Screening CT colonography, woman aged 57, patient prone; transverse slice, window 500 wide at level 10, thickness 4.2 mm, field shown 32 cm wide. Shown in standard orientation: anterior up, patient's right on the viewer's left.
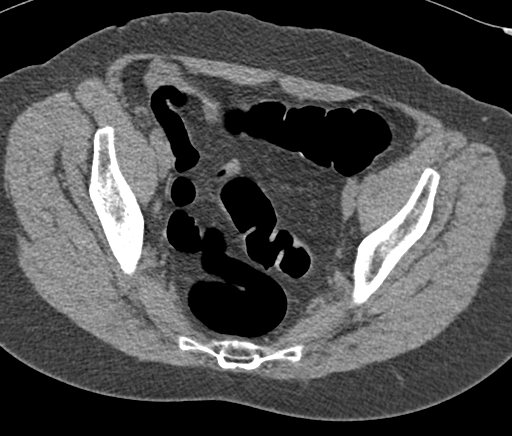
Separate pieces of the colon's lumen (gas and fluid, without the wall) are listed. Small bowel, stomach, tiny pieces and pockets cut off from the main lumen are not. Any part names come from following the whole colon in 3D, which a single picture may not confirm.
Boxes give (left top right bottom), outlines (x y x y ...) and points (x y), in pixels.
The slice lies about 9 cm below the iliac crests. The open lumen of the colon shows in 3 places.
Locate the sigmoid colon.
Sigmoid colon near the rectum, near the midline, outline (212 254 261 274 278 286 285 308 276 324 257 334 227 332 214 328 195 312 191 297 202 286 222 286 239 294 250 289 246 283 208 263 207 258), 2.7 cm wide, no fluid; near the midline, outline (236 180 253 184 270 205 274 222 266 242 272 244 284 232 291 240 290 247 295 251 302 250 308 257 307 268 300 275 293 275 281 266 287 253 286 245 276 252 272 263 266 267 264 262 251 257 247 237 258 230 259 224 253 223 241 231 223 200 225 188), 2.3 cm wide, filled with gas; on the patient's left, outline (262 104 279 105 283 109 281 123 287 120 289 111 310 107 322 110 324 119 337 110 347 110 352 116 366 111 384 123 387 140 362 168 345 173 336 167 333 158 326 165 300 149 249 130 246 120), 3.2 cm wide, no fluid.
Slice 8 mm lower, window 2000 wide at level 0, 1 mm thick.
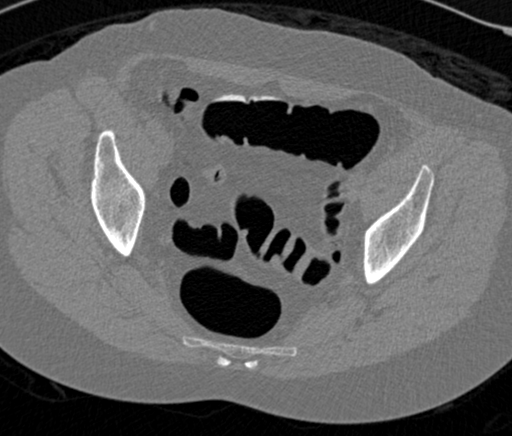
Colon lumen: 7 pieces.
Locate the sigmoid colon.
Sigmoid colon near the rectum, near the midline, (181 268 280 337), 3.5 cm wide, gas-filled, no fluid; on the patient's left, outline (224 95 274 96 287 105 287 115 295 106 319 106 329 114 348 110 368 114 376 121 377 136 365 155 348 168 340 160 332 164 311 159 304 152 295 154 251 144 245 135 241 144 236 143 223 133 211 136 203 126 208 106), 3.2 cm wide, fluid fills about 5%, contrast-tagged, about 550 HU, up to 6 mm deep, fluid at (215 95 278 104); near the midline, outline (243 197 244 199 253 198 262 201 271 210 273 216 272 226 256 252 252 251 247 240 249 228 241 228 236 217 237 204), 1.9 cm wide, filled with gas; near the midline, (264 229 289 260), 0.8 cm wide, no fluid; on the patient's left, (284 239 304 270), 0.6 cm wide, gas only; on the patient's left, outline (315 259 318 261 323 261 327 264 328 270 323 277 316 283 312 284 304 281 303 276 312 260), 1.1 cm wide, no fluid; on the patient's left, (325 204 342 231), 0.7 cm wide, gas-filled, no fluid.
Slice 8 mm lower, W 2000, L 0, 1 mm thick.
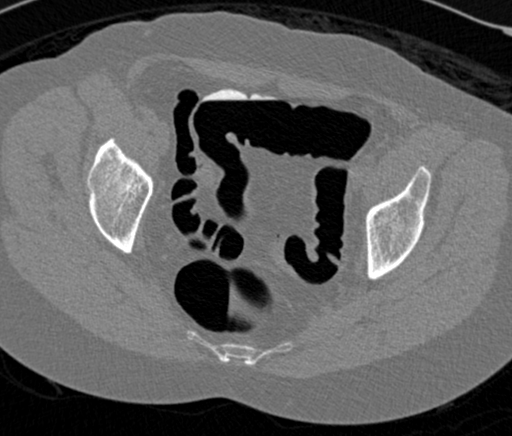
The open lumen of the colon shows in 4 places.
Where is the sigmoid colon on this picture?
Near the midline, outline (225 89 248 96 272 96 292 110 299 106 325 107 350 113 366 121 369 132 356 151 344 159 325 154 314 157 310 152 276 153 252 145 247 137 242 143 236 133 227 131 224 138 238 151 246 172 240 212 230 215 218 198 225 170 200 147 194 124 203 98), 3.1 cm wide, 5% of it is fluid, tagged (750 HU), up to 9 mm deep, fluid at (203 89 276 102); on the patient's left, outline (325 168 344 170 346 178 342 195 339 258 331 252 325 252 336 270 319 283 303 278 296 271 285 257 285 246 288 238 296 236 304 244 307 259 311 263 319 260 316 250 320 240 315 233 320 226 316 218 320 210 316 201 316 176), 1.8 cm wide, filled with gas.
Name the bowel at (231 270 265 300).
Rectum near the sigmoid colon, 1.2 cm wide, gas-filled, no fluid.
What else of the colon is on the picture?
Upper rectum or lowest sigmoid colon, near the midline, outline (197 261 209 261 225 271 228 282 226 317 241 329 237 326 234 330 207 328 177 300 175 283 178 273), 3.3 cm wide, no fluid.